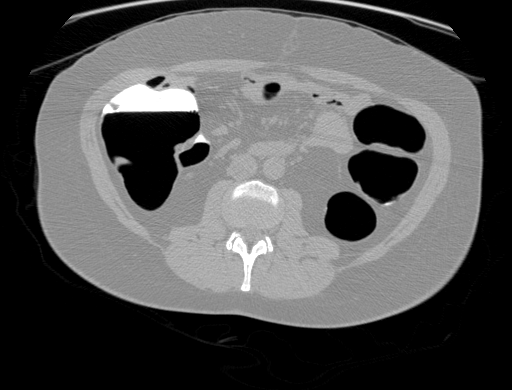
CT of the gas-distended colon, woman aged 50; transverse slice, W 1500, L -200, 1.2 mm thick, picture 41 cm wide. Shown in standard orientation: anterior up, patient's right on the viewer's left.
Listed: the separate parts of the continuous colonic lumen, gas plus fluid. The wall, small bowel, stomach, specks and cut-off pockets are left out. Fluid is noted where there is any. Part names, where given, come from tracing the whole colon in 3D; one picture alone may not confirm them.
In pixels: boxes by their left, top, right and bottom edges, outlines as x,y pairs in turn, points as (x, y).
The fluid lies against the front wall of the bowel, so the patient is prone.
Level: about 6 cm above the top of the iliac crests. 4 separate pieces of colon lumen.
1. Cecum near the ascending colon, on the patient's right: (l=102, t=84, r=199, b=209); 5.8 cm wide; 25% of it is fluid, tagged bright, near 790 HU, up to 25 mm deep, fluid at (l=103, t=84, r=196, b=115).
2. Descending colon, on the patient's left: (l=325, t=192, r=375, b=240); 3.5 cm wide.
3. Transverse colon, on the patient's left: (l=348, t=151, r=416, b=202); 3.5 cm wide.
4. Transverse colon, on the patient's left: (l=354, t=105, r=424, b=151); 2.9 cm wide.